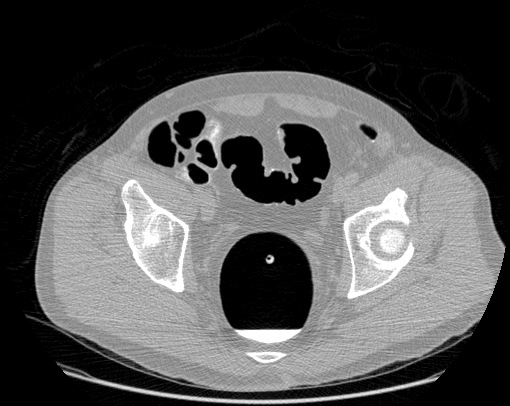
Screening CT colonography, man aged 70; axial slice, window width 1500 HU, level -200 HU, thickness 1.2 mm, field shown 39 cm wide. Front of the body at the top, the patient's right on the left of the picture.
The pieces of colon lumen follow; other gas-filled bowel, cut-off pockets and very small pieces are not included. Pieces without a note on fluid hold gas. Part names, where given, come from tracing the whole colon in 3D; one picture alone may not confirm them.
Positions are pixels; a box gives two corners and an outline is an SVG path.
Position: supine (face up), as the fluid layers on the back side.
Level: about 14 cm below the iliac crests. The open lumen of the colon shows in 3 places.
1. Rectum near the sigmoid colon, near the midline: x1=220 y1=232 x2=311 y2=342; 7.1 cm wide; fluid fills about 10%, tagged bright, near 1000 HU, up to 12 mm deep, fluid at x1=235 y1=327 x2=300 y2=342.
2. Sigmoid colon, near the midline: outline M286 124L304 125L320 135L329 162L326 175L312 178L320 187L316 194L302 201L298 198L294 204L284 199L257 201L235 185L232 173L237 165L225 166L222 145L240 136L255 139L261 147L263 176L269 177L275 171L283 173L287 180L290 174V181L295 184L299 178L293 164H299L301 157H290L285 150L286 133L281 126Z; 2.4 cm wide.
3. Sigmoid colon, on the patient's left: x1=361 y1=126 x2=375 y2=138; 0.5 cm wide.